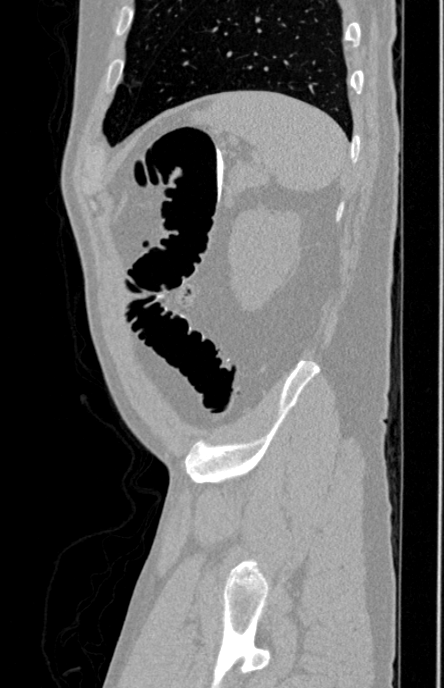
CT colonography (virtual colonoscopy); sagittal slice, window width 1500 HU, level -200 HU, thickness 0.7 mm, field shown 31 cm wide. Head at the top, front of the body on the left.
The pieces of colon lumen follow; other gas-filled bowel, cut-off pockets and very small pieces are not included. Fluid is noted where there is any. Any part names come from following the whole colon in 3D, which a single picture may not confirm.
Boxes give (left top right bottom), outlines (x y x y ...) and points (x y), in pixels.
Position: supine (lying on the back), as the fluid layers on the posterior side.
The plane lies 11 cm left of the midline. The open lumen of the colon shows in 3 places.
1. Descending colon near the sigmoid colon: outline (150 296 154 296 142 305 144 309 159 303 163 309 160 316 171 312 170 319 176 316 184 319 187 335 199 333 201 342 208 339 213 344 220 369 231 371 234 368 228 401 221 411 206 407 204 394 196 390 188 377 152 345 146 344 145 338 139 337 142 327 136 331 132 328 138 317 128 320 130 304); 2.6 cm wide.
2. Descending colon running into the splenic flexure: outline (184 127 206 134 220 151 219 200 214 203 205 249 197 254 200 260 192 262 191 273 182 275 180 284 170 289 161 283 160 290 148 290 138 286 128 270 155 247 166 250 161 240 179 234 176 228 165 227 162 208 163 202 173 200 165 191 177 187 175 179 183 175 183 169 176 165 164 183 154 165 154 184 146 153 162 136); 3.1 cm wide; a little fluid, tagged bright, near 870 HU, up to 6 mm deep, fluid at (215 148 222 202).
3. Splenic flexure running into the transverse colon: (135 162 145 184); 0.7 cm wide.